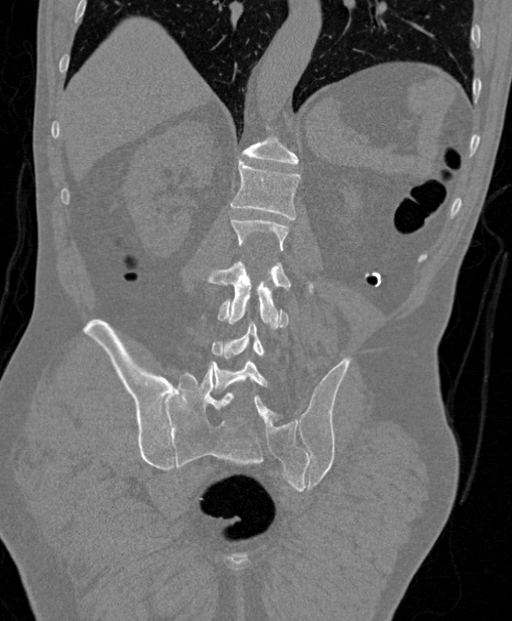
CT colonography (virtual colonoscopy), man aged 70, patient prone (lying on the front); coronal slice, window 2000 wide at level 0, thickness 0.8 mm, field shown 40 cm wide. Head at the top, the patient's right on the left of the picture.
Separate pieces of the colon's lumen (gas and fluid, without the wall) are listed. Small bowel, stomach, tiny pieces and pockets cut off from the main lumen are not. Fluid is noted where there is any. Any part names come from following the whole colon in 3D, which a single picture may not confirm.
Pixels: a box is [left, top, right, bottom], an outline [x, y, x, y, ...], a point [x, y].
3 separate pieces of colon lumen.
1. Rectum near the sigmoid colon, near the midline: outline [234, 475, 255, 481, 273, 503, 273, 518, 270, 523, 262, 532, 248, 537, 227, 536, 227, 529, 242, 520, 239, 515, 223, 518, 222, 515, 205, 512, 201, 505, 201, 501, 205, 500, 203, 496, 211, 486]; 3.0 cm wide.
2. Descending colon, on the patient's left: outline [432, 180, 440, 183, 444, 188, 445, 194, 442, 201, 424, 217, 422, 224, 417, 229, 410, 232, 398, 230, 395, 224, 395, 213, 401, 203, 405, 199, 409, 199, 418, 204, 418, 201, 411, 195, 412, 189]; 2.2 cm wide.
3. Descending colon, on the patient's left: [446, 150, 459, 168]; 1.1 cm wide.